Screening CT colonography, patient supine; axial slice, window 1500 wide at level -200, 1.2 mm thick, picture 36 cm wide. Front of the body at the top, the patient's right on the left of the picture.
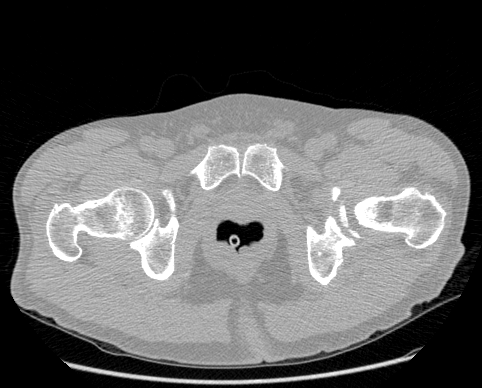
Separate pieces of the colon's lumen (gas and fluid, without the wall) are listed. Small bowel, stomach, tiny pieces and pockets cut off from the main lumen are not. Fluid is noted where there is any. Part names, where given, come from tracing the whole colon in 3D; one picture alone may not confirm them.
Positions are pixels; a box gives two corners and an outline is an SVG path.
The slice lies about 16 cm below the top of the iliac crests. Colon lumen: one piece.
1. Rectum, near the midline: outline M225 221H230L234 224L245 227L250 223H258L262 227V236L258 240H251L248 244H242L238 247L237 250L236 248L241 242L237 234L231 233L227 239L228 240L226 238H217V229L219 225Z; 1.3 cm wide.